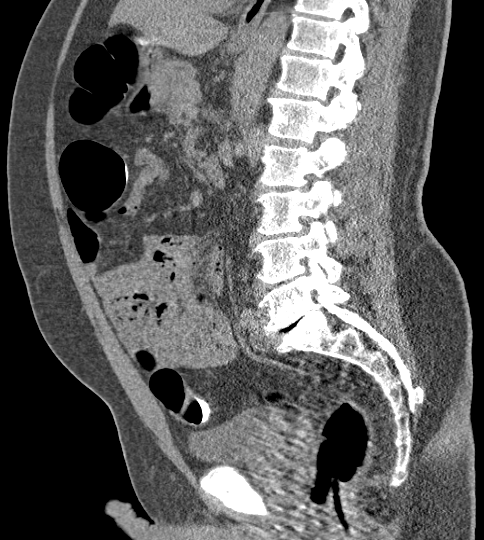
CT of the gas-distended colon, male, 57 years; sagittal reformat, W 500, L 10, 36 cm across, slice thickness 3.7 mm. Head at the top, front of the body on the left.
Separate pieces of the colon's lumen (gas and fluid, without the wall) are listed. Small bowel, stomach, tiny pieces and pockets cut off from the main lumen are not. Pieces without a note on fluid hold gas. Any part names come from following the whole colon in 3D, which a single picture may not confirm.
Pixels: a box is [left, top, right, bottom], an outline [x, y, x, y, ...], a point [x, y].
The fluid lies against the posterior wall of the bowel, so the patient is supine.
The plane lies 2 cm left of the midline. 4 separate pieces of colon lumen.
1. Colon: [60, 141, 128, 209]; 4.5 cm wide; a little fluid, contrast-tagged, about 200 HU, up to 4 mm deep, fluid at [124, 170, 128, 177].
2. Colon: outline [111, 39, 123, 39, 133, 47, 135, 63, 131, 77, 124, 82, 125, 90, 121, 96, 96, 119, 79, 120, 71, 111, 72, 97, 79, 91, 98, 96, 76, 79, 77, 61, 91, 47, 98, 45, 117, 63, 107, 45]; 2.8 cm wide.
3. Colon: [150, 370, 183, 410]; 2.2 cm wide.
4. Colon: [187, 400, 209, 423]; 1.4 cm wide; 45% of it is fluid, tagged (960 HU), up to 9 mm deep, fluid at [198, 401, 209, 422].